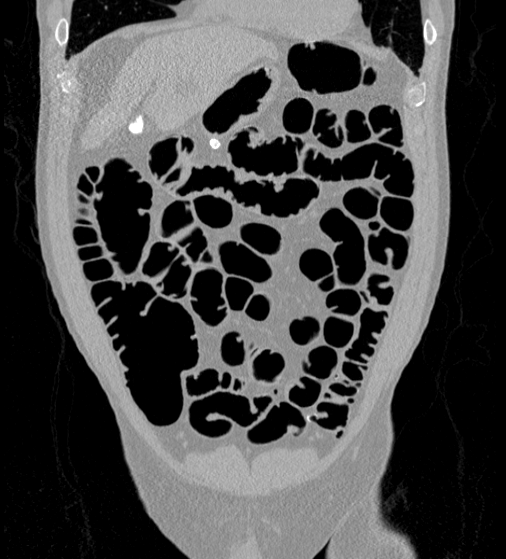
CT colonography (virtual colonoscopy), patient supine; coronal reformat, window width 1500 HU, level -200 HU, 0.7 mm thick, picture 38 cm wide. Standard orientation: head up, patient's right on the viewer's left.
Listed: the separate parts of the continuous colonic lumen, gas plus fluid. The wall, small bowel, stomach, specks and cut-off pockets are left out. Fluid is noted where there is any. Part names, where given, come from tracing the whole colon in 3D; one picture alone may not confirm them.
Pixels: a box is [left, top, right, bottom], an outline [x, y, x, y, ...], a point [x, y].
Colon lumen: 17 pieces.
| Part | Side | Place | Width | Content |
| --- | --- | --- | --- | --- |
| ascending colon | on the patient's right | [74, 227, 96, 245] | 1.2 cm | gas |
| hepatic flexure running into the ascending colon | on the patient's right | [78, 174, 92, 194] | 0.8 cm | gas |
| ascending colon | on the patient's right | [79, 247, 100, 260] | 0.8 cm | gas |
| ascending colon | on the patient's right | [84, 258, 112, 280] | 1.4 cm | gas |
| hepatic flexure | on the patient's right | [86, 167, 98, 181] | 0.8 cm | gas |
| cecum near the ascending colon | on the patient's right | outline [106, 281, 119, 282, 122, 291, 130, 283, 134, 288, 137, 282, 150, 285, 155, 294, 138, 312, 141, 317, 147, 315, 158, 297, 179, 304, 190, 316, 194, 332, 189, 338, 196, 339, 197, 359, 179, 373, 182, 405, 177, 418, 170, 423, 150, 421, 126, 385, 129, 367, 120, 357, 126, 346, 115, 349, 113, 340, 119, 334, 111, 335, 108, 331, 118, 316, 112, 316, 106, 323, 99, 314, 99, 309, 112, 297, 109, 295, 96, 305, 92, 296, 94, 285] | 4.9 cm | gas |
| transverse colon running into the hepatic flexure | on the patient's right | [94, 159, 151, 273] | 3.2 cm | gas |
| transverse colon | on the patient's right | [130, 116, 142, 133] | 0.8 cm | fluid-filled, almost no gas, tagged (970 HU) |
| sigmoid colon | near the midline | [254, 350, 283, 380] | 1.9 cm | gas |
| left colic (splenic) flexure | on the patient's left | [288, 42, 360, 93] | 3.5 cm | gas |
| sigmoid colon | on the patient's left | outline [321, 403, 347, 406, 346, 419, 343, 426, 342, 424, 337, 424, 332, 429, 326, 428, 321, 426, 313, 419, 313, 417, 316, 420, 324, 418, 326, 419, 329, 416, 326, 410, 318, 410, 317, 407] | 1.3 cm | gas |
| sigmoid colon | on the patient's left | [330, 383, 355, 394] | 0.6 cm | gas |
| junction of the sigmoid and descending colon | on the patient's left | [343, 362, 361, 379] | 1.0 cm | gas |
| junction of the sigmoid and descending colon | on the patient's left | outline [366, 308, 374, 312, 384, 311, 386, 315, 384, 314, 382, 316, 384, 324, 380, 331, 370, 332, 370, 335, 376, 340, 375, 343, 369, 342, 367, 344, 372, 348, 372, 353, 369, 356, 365, 352, 359, 354, 359, 356, 366, 361, 363, 362, 347, 357, 346, 351, 353, 348, 352, 345, 354, 341, 359, 337, 361, 315] | 1.5 cm | gas |
| left colic (splenic) flexure | on the patient's left | [364, 68, 374, 83] | 0.8 cm | gas |
| junction of the sigmoid and descending colon | on the patient's left | outline [374, 275, 387, 277, 387, 280, 379, 281, 376, 284, 376, 286, 379, 289, 386, 289, 390, 287, 391, 288, 392, 294, 387, 304, 379, 303, 377, 297, 375, 295, 371, 295, 371, 292, 368, 288, 369, 278] | 1.0 cm | gas |
| descending colon | on the patient's left | outline [383, 228, 386, 228, 393, 234, 402, 236, 406, 241, 406, 255, 400, 267, 394, 267, 394, 251, 390, 247, 387, 246, 383, 249, 386, 256, 385, 263, 373, 259, 370, 253, 369, 237, 371, 235, 373, 237, 378, 237] | 1.2 cm | gas |